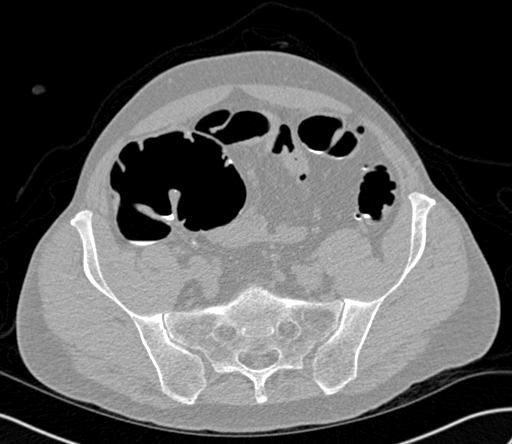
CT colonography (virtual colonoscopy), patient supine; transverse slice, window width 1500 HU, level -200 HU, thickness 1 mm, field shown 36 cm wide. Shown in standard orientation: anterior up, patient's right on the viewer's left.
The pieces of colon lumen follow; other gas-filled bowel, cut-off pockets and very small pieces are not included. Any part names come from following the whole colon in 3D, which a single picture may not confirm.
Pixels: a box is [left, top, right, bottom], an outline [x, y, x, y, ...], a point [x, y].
Level: about 6 cm below the iliac crests. Colon lumen: 4 pieces.
1. Cecum near the ascending colon, on the patient's right: [111, 132, 245, 245]; 4.3 cm wide; under 5% fluid, tagged bright, near 600 HU, up to 4 mm deep, fluid at [163, 214, 173, 219] and [129, 240, 157, 245].
2. Sigmoid colon, on the patient's left: [298, 116, 341, 149]; 2.2 cm wide; gas-filled; some tagged residue lies along the wall.
3. Sigmoid colon, on the patient's left: outline [346, 132, 351, 133, 356, 140, 351, 150, 346, 154, 339, 156, 329, 153, 329, 151]; 1.1 cm wide; gas only.
4. Junction of the sigmoid and descending colon, on the patient's left: [359, 166, 394, 219]; 2.1 cm wide; gas-filled, no fluid.
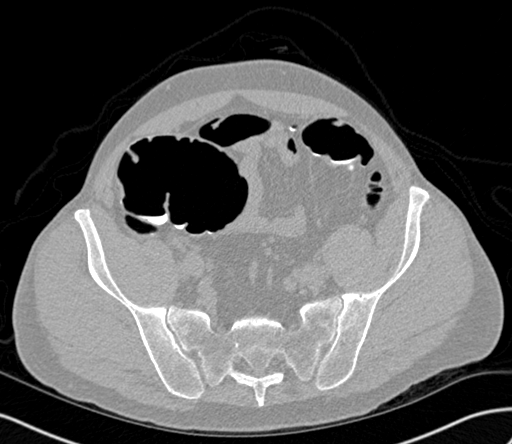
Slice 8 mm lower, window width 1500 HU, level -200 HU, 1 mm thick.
The open lumen of the colon shows in 3 places.
1. Cecum near the ascending colon, on the patient's right: [118, 136, 247, 232]; 5.1 cm wide; a little fluid, contrast-tagged, about 1150 HU, up to 8 mm deep, fluid at [143, 213, 167, 223] and [174, 222, 185, 228].
2. Ascending colon near the cecum, on the patient's right: [126, 216, 154, 232]; 0.7 cm wide; gas-filled, no fluid.
3. Sigmoid colon, on the patient's left: outline [329, 119, 335, 119, 330, 123, 333, 126, 347, 125, 364, 138, 372, 150, 372, 155, 365, 164, 362, 163, 363, 158, 359, 153, 349, 158, 334, 159, 327, 152, 313, 151, 304, 142, 302, 134, 309, 125, 318, 120]; 2.3 cm wide; gas-filled; some tagged residue lies along the wall.
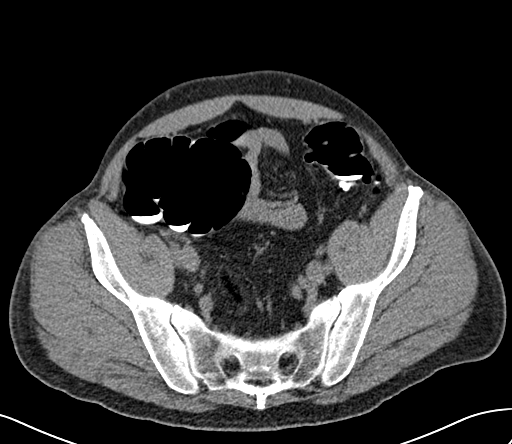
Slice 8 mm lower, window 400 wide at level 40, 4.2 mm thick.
The open lumen of the colon shows in 2 places.
1. Cecum near the ascending colon, on the patient's right: [125, 137, 249, 232]; 5.2 cm wide; under 5% fluid, tagged (1020 HU), up to 8 mm deep, fluid at [131, 212, 160, 222] and [169, 222, 188, 230].
2. Sigmoid colon, on the patient's left: outline [334, 123, 340, 124, 339, 127, 343, 130, 353, 130, 361, 148, 350, 151, 344, 160, 349, 161, 359, 156, 363, 158, 371, 170, 369, 181, 364, 181, 363, 172, 338, 174, 331, 169, 328, 163, 315, 158, 310, 161, 306, 159, 306, 155, 327, 148, 330, 144, 327, 136, 312, 144, 307, 140, 310, 133, 314, 129]; 1.8 cm wide; gas-filled; some tagged residue lies along the wall.